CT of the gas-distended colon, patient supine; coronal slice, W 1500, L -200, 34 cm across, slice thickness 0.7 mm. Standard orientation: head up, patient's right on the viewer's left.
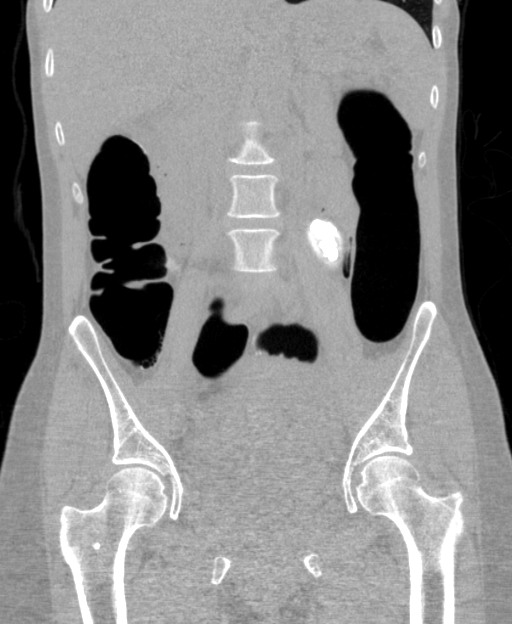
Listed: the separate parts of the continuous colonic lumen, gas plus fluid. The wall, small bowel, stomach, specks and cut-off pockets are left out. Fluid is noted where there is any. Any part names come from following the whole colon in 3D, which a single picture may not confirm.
Boxes give (left top right bottom), outlines (x y x y ...) and points (x y), in pixels.
Colon lumen: 5 pieces.
Ascending colon near the cecum, on the patient's right, at (87 136 172 366): 4.5 cm wide. Sigmoid colon, near the midline, at outline (214 314 217 314 228 326 244 326 247 335 238 357 225 369 210 376 204 375 197 368 193 356 203 327): 2.8 cm wide. Sigmoid colon, on the patient's left, at (261 326 315 359): 1.9 cm wide. Sigmoid colon, on the patient's left, at (306 219 342 267): 2.1 cm wide, filled with fluid, contrast-tagged, about 2530 HU. Descending colon near the sigmoid colon, on the patient's left, at (338 91 418 341): 4.2 cm wide.